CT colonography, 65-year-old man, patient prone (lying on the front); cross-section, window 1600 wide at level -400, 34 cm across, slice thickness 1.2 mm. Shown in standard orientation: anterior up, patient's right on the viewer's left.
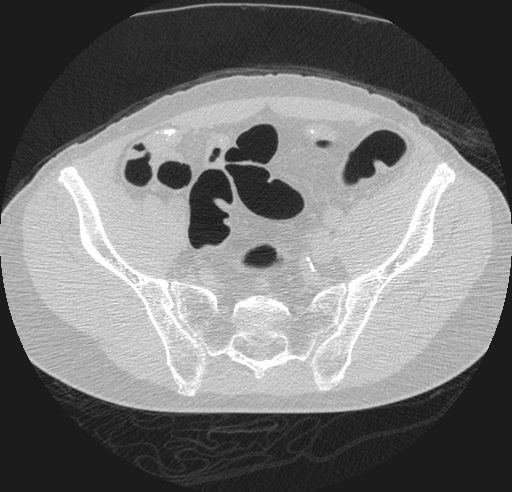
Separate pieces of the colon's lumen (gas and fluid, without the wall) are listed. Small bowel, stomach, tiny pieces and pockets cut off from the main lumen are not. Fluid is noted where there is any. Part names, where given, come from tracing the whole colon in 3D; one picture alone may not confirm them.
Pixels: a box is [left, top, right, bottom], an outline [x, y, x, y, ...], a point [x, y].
The slice lies about 7 cm below the iliac crests. The open lumen of the colon shows in 3 places.
| Part | Side | Place | Width |
| --- | --- | --- | --- |
| sigmoid colon | on the patient's right | [189, 170, 231, 247] | 2.1 cm |
| upper rectum or lowest sigmoid colon | near the midline | [245, 246, 275, 264] | 1.2 cm |
| sigmoid colon | on the patient's left | outline [380, 131, 393, 133, 402, 140, 404, 149, 400, 156, 389, 165, 379, 158, 372, 158, 373, 172, 368, 176, 359, 176, 355, 181, 349, 181, 346, 179, 345, 172, 351, 154, 365, 139] | 1.9 cm |